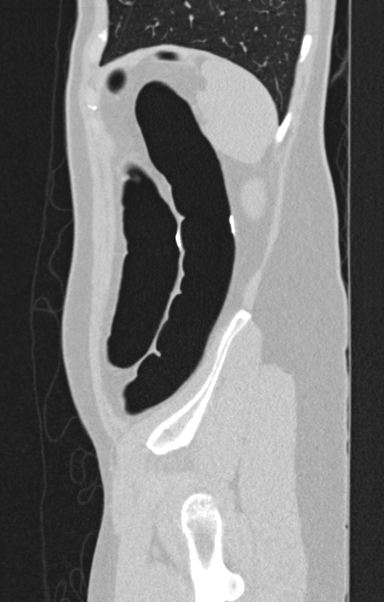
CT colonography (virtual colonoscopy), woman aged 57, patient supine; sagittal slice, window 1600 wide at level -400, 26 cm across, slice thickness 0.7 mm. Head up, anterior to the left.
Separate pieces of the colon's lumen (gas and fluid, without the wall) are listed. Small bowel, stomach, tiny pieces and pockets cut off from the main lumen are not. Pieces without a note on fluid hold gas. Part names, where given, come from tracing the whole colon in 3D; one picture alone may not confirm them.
Boxes give (left top right bottom), outlines (x y x y ...) and points (x y), in pixels.
The plane lies 10 cm left of the midline. 3 separate pieces of colon lumen.
1. Transverse colon: outline (132 169 151 180 168 206 176 223 174 234 178 235 179 253 176 277 146 352 130 366 120 367 109 359 108 340 129 252 123 197 126 182 139 179 131 177); 3.7 cm wide; a little fluid, contrast-tagged, about 780 HU, up to 3 mm deep, fluid at (175 235 179 245).
2. Splenic flexure: (109 71 123 89); 0.8 cm wide.
3. Descending colon near the sigmoid colon: outline (152 82 165 85 188 105 214 151 228 204 233 260 222 305 196 366 163 400 130 412 126 409 127 385 138 376 146 357 161 356 157 340 169 319 173 300 182 293 185 275 186 251 181 234 185 217 177 210 172 185 150 157 136 115 138 95); 3.9 cm wide; gas, with bright residue at its wall.